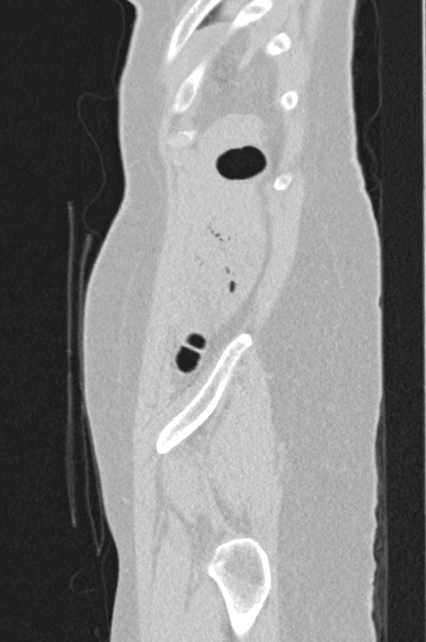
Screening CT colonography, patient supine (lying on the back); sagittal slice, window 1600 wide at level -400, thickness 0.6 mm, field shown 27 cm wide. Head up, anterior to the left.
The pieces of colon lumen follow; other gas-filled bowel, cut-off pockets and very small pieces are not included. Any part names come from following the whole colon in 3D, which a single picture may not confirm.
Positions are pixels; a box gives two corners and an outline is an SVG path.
The plane lies 13 cm left of the midline. The open lumen of the colon shows in 3 places.
| Part | Place | Width | Content |
| --- | --- | --- | --- |
| junction of the sigmoid and descending colon | x1=177 y1=347 x2=198 y2=371 | 1.2 cm | gas-filled, no fluid |
| junction of the sigmoid and descending colon | x1=189 y1=335 x2=203 y2=347 | 0.7 cm | gas only |
| descending colon | x1=217 y1=146 x2=264 y2=178 | 1.9 cm | gas only |